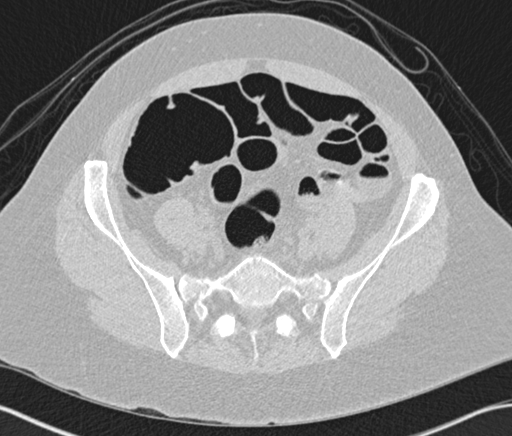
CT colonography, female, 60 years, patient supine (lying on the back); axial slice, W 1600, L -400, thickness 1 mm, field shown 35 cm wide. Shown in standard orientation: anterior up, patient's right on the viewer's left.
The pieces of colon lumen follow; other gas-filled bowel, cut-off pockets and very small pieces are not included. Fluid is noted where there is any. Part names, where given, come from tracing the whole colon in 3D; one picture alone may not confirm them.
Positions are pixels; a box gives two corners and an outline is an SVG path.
The slice lies about 3 cm below the iliac crests. Colon lumen: 2 pieces.
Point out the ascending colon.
On the patient's right, outline M182 93L211 105L226 117L233 135L229 154L205 163L195 159L188 166L191 174L186 173L177 181L167 177L169 186L147 192L125 175V156L150 104L166 96L165 108L171 110L176 106L172 96Z, 4.5 cm wide.
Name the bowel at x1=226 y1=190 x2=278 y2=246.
Sigmoid colon, 2.4 cm wide.
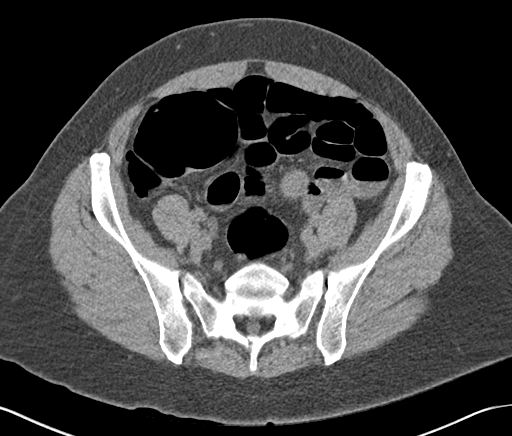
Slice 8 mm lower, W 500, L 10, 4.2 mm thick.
3 separate pieces of colon lumen.
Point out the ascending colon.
On the patient's right, outline M129 152H131L133 157L157 178L156 183L143 185L134 179L131 171V166L134 160L132 158L127 157V154Z, 1.1 cm wide; on the patient's right, x1=135 y1=92 x2=236 y2=176, 4.5 cm wide.
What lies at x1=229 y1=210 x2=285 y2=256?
Sigmoid colon near the rectum, 2.3 cm wide.
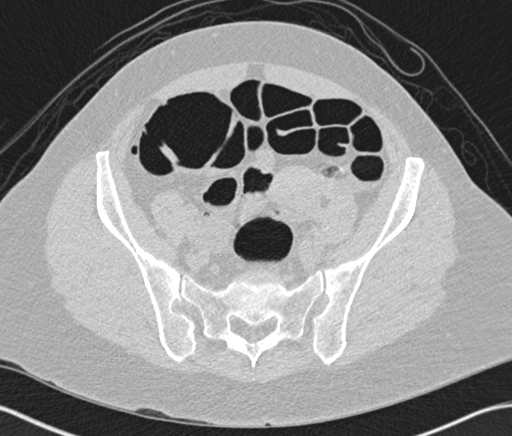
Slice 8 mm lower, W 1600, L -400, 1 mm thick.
Colon lumen: 4 pieces.
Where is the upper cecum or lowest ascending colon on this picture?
Near the midline, outline M238 122H240L242 125V145L244 150L243 156L236 164L229 167H218L213 164L212 165L223 149L224 145L233 134Z, 1.4 cm wide; near the midline, x1=248 y1=127 x2=262 y2=149, 1.1 cm wide.
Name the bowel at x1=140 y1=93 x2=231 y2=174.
Ascending colon, 4.4 cm wide.
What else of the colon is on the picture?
Sigmoid colon near the rectum, near the midline, x1=234 y1=218 x2=291 y2=259, 2.7 cm wide.